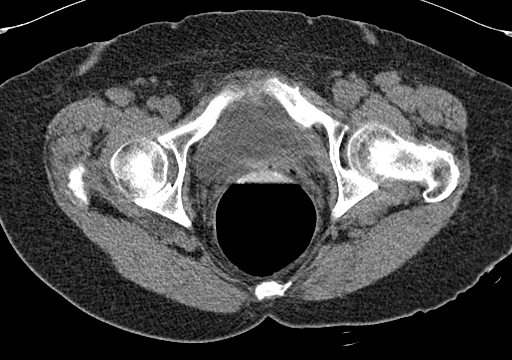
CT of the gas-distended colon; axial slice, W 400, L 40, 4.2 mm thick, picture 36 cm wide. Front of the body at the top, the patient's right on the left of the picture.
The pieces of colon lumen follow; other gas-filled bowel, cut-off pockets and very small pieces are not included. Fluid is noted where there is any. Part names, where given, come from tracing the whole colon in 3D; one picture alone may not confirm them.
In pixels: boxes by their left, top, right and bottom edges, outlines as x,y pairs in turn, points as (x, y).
The fluid lies against the anterior wall of the bowel, so the patient is prone (lying on the front).
Level: about 12 cm below the iliac crests. One piece of colon lumen.
Rectum, near the midline, at (l=217, t=168, r=314, b=274): 6.2 cm wide, 10% of it is fluid, about 120 HU, up to 14 mm deep, fluid at (l=240, t=168, r=288, b=187).